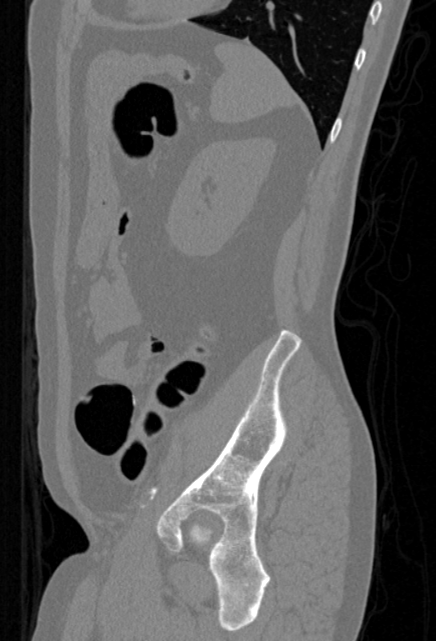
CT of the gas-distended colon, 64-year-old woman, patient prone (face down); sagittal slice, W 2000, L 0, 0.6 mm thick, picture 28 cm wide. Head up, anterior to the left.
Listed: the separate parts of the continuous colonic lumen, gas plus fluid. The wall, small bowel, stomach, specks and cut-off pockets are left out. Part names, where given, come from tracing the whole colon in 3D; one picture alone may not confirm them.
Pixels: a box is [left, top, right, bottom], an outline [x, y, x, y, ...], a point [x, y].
The plane lies 7 cm left of the midline. 5 separate pieces of colon lumen.
1. Transverse colon: [75, 385, 132, 454]; 3.1 cm wide; gas only.
2. Splenic flexure running into the transverse colon: [114, 84, 175, 155]; 2.3 cm wide; no fluid.
3. Sigmoid colon: [121, 442, 145, 479]; 1.4 cm wide; no fluid.
4. Junction of the sigmoid and descending colon: [146, 414, 161, 433]; 0.9 cm wide; gas-filled, no fluid.
5. Junction of the sigmoid and descending colon: outline [185, 361, 196, 362, 201, 365, 203, 374, 199, 377, 196, 388, 192, 393, 187, 393, 180, 388, 176, 388, 177, 393, 182, 399, 172, 406, 164, 404, 157, 394, 159, 386, 166, 384, 168, 381, 166, 376, 169, 372]; 1.7 cm wide; no fluid.